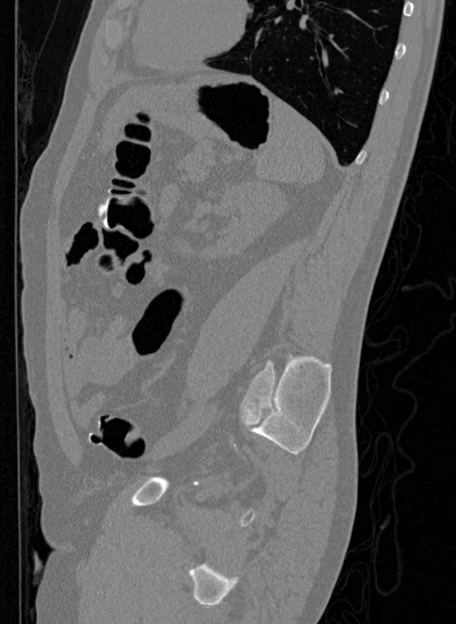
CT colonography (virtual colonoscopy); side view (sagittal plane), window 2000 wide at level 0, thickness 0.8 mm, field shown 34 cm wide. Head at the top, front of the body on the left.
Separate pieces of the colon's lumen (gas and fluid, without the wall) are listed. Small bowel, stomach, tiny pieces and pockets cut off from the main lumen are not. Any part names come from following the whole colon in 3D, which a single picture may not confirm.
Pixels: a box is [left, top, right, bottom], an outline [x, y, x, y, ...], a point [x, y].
The fluid lies against the front wall of the bowel, so the patient is prone (lying on the front).
The plane lies 6 cm left of the midline. The open lumen of the colon shows in 5 places.
Sigmoid colon at outline [103, 416, 107, 416, 103, 419, 105, 422, 117, 418, 129, 423, 130, 428, 123, 437, 123, 442, 128, 448, 134, 442, 141, 439, 144, 446, 143, 451, 139, 456, 121, 456, 103, 442, 92, 441, 92, 435, 100, 439, 103, 438, 104, 429, 101, 428, 101, 417]: 1.7 cm wide, gas, with bright residue at its wall. Transverse colon at outline [109, 197, 115, 198, 114, 203, 121, 206, 134, 205, 136, 197, 139, 199, 149, 212, 148, 219, 152, 224, 150, 233, 144, 237, 137, 237, 131, 230, 118, 222, 112, 227, 102, 224, 99, 210]: 2.0 cm wide, fluid fills about 15%, contrast-tagged, about 770 HU, fluid at [99, 197, 111, 225]. Transverse colon at [112, 179, 134, 187]: 0.4 cm wide, gas-filled, no fluid. Transverse colon at [116, 141, 149, 177]: 2.2 cm wide, gas-filled, no fluid. Transverse colon at [125, 124, 149, 140]: 1.0 cm wide, filled with gas.